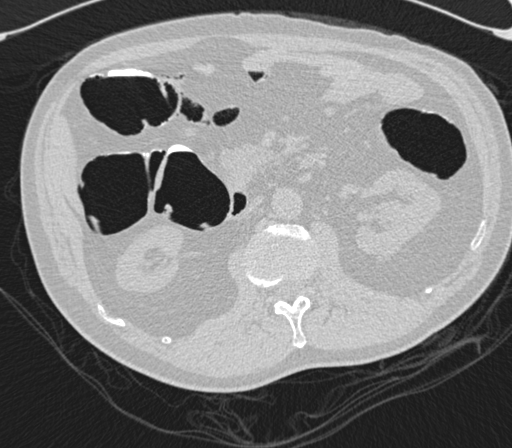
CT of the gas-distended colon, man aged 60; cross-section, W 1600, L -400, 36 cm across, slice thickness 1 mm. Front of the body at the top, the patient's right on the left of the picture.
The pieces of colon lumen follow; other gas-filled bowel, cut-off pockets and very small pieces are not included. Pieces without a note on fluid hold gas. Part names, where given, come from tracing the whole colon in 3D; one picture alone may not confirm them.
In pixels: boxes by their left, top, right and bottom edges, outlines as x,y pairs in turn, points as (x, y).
Position: prone (face down), as the fluid layers on the anterior side.
Level: about 9 cm above the iliac crests. Colon lumen: 4 pieces.
Loop of colon, on the patient's right, at outline (163,151,152,188,147,190,145,213,120,230,103,233,100,220,92,214,86,215,79,193,79,187,82,189,85,185,82,174,87,164,102,156,138,154,143,159,149,187,152,153): 4.5 cm wide, gas, with bright residue at its wall. Loop of colon, on the patient's right, at (l=81, t=69, r=176, b=134): 4.0 cm wide, about 10% fluid, tagged bright, near 870 HU, up to 8 mm deep, fluid at (l=98, t=69, r=151, b=79). Loop of colon, on the patient's right, at outline (173,145,190,149,226,189,228,210,219,223,212,225,203,221,198,224,201,229,197,229,174,221,171,218,173,207,168,202,162,211,155,210,156,193,162,185,168,162,167,150): 3.8 cm wide, about 5% fluid, tagged bright, near 1060 HU, up to 8 mm deep, fluid at (l=167, t=145, r=190, b=155). Loop of colon, on the patient's left, at (l=382, t=109, r=465, b=178): 3.8 cm wide.